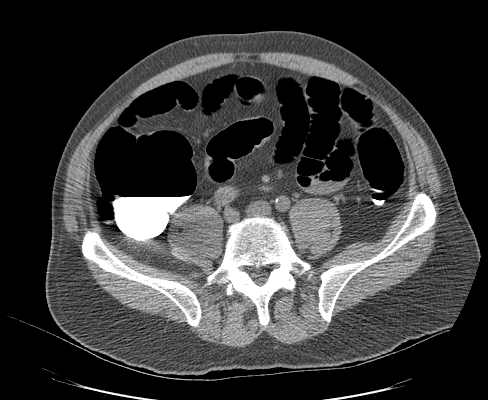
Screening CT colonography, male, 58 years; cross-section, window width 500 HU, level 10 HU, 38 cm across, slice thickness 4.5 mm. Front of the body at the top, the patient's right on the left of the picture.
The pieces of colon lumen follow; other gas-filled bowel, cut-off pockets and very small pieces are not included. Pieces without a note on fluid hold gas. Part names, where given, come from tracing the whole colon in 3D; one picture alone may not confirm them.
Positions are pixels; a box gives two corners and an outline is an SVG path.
Position: supine (lying on the back), as the fluid layers on the back side.
The slice lies about 3 cm below the top of the iliac crests. The open lumen of the colon shows in 3 places.
1. Cecum near the ascending colon, on the patient's right: x1=96 y1=128 x2=195 y2=239; 5.5 cm wide; fluid fills about 30%, tagged (1180 HU), up to 37 mm deep, fluid at x1=121 y1=193 x2=189 y2=239.
2. Cecum, on the patient's right: x1=99 y1=200 x2=111 y2=217; 0.8 cm wide.
3. Sigmoid-descending junction, on the patient's left: x1=359 y1=129 x2=402 y2=189; 3.0 cm wide.